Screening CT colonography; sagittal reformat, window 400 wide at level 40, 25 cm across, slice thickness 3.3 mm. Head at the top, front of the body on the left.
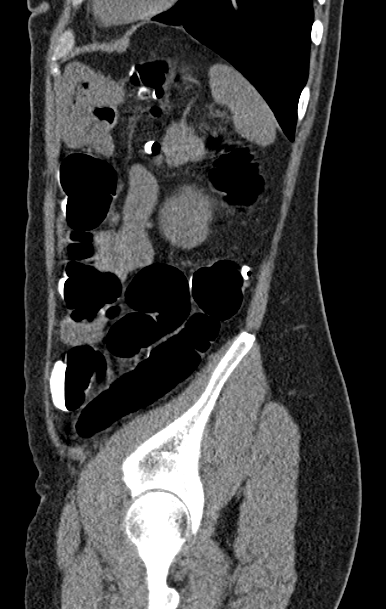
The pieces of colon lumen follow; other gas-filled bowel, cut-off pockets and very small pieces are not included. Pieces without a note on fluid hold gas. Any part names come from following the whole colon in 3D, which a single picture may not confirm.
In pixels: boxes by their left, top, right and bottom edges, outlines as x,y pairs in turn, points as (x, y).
Patient prone: fluid settles along the front wall.
The plane lies 8 cm left of the midline. 9 separate pieces of colon lumen.
| Part | Place | Width | Content |
| --- | --- | --- | --- |
| sigmoid colon | outline (77,348,89,348,93,355,98,354,103,363,102,370,90,371,86,386,80,389,82,398,77,406,61,409,54,403,51,387,52,374,56,363) | 2.3 cm | fluid fills about 35%, tagged (1000 HU), up to 13 mm deep, fluid at (l=51, t=356, r=69, b=409) |
| transverse colon | outline (71,264,87,266,98,276,113,277,118,283,117,296,110,302,104,302,93,313,76,319,73,315,79,308,76,305,69,307,68,300,62,296,59,288,59,282,68,273,68,266) | 2.6 cm | about 5% fluid, contrast-tagged, about 750 HU, fluid at (l=59, t=274, r=68, b=296) |
| transverse colon | (l=61, t=156, r=114, b=229) | 3.0 cm | under 5% fluid, tagged (610 HU), up to 5 mm deep, fluid at (l=62, t=199, r=68, b=212) |
| transverse colon | (l=72, t=244, r=88, b=257) | 0.9 cm | gas |
| junction of the sigmoid and descending colon | outline (197,315,211,318,217,323,217,330,212,338,204,338,207,343,204,349,188,344,198,357,192,369,148,403,126,410,101,428,81,433,78,424,91,402,109,393,113,385,134,372,160,346,179,337) | 2.5 cm | gas |
| sigmoid colon | outline (154,265,169,266,184,277,186,313,176,325,140,345,132,354,115,354,109,347,108,335,122,318,142,315,150,317,157,326,161,325,158,317,163,314,160,310,136,308,127,297,140,272) | 2.9 cm | gas |
| splenic flexure | outline (153,66,159,67,162,74,162,78,158,85,158,87,161,90,161,94,158,96,157,86,144,82,139,71,139,69) | 1.2 cm | gas |
| descending colon | (l=193, t=264, r=240, b=317) | 2.7 cm | gas |
| descending colon | (l=212, t=152, r=260, b=201) | 2.2 cm | gas |